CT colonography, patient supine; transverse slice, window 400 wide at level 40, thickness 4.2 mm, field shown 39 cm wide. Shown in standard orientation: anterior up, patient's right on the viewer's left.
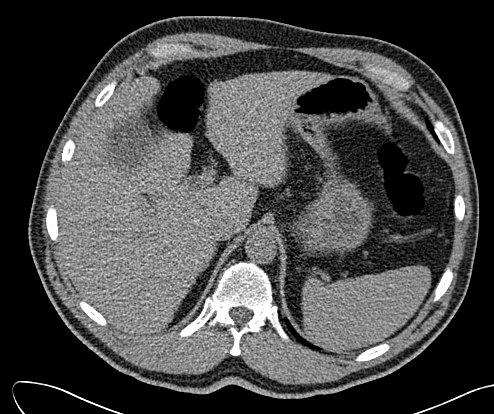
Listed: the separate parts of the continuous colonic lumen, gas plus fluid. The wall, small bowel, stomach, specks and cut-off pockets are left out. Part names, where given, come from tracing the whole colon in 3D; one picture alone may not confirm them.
Positions are pixels; a box gives two corners and an outline is an SVG path.
The slice lies about 16 cm above the top of the iliac crests. 2 separate pieces of colon lumen.
Hepatic flexure, on the patient's right, at x1=165 y1=79 x2=200 y2=128: 2.1 cm wide, gas only. Splenic flexure, on the patient's left, at outline M389 150L395 151L402 159V163L399 168L392 171L400 177L413 179L416 184L414 187L416 188L415 194L418 198L413 209L400 205L392 189L391 184L393 183L390 179L392 170L387 168L389 165L385 162L387 160L385 158Z: 1.7 cm wide, no fluid.
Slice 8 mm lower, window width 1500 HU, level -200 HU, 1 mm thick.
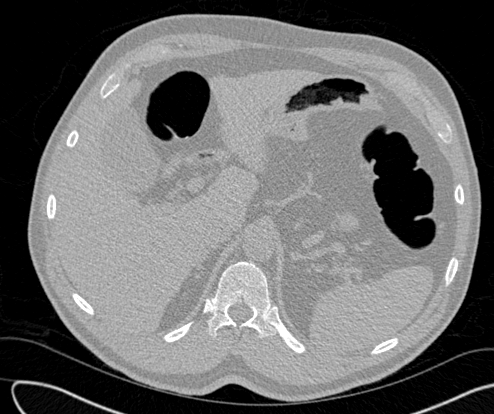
The open lumen of the colon shows in 2 places.
Hepatic flexure, on the patient's right, at x1=147 y1=72 x2=209 y2=139: 4.1 cm wide, filled with gas. Descending colon running into the splenic flexure, on the patient's left, at outline M380 128L385 135L395 132L406 139L417 156L412 170L421 169L431 181V209L412 219L427 218L433 222V237L425 245L413 247L404 242L381 213L383 208L374 191L375 180L380 177L374 171L377 161L373 157L369 161L363 151L367 137Z: 3.9 cm wide, gas only.
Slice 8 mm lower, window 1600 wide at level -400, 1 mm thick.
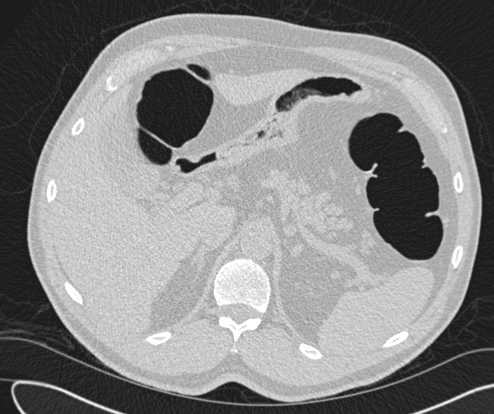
4 separate pieces of colon lumen.
Hepatic flexure, on the patient's right, at x1=137 y1=69 x2=212 y2=146: 5.2 cm wide, gas-filled, no fluid. Hepatic flexure, on the patient's right, at outline M139 129L165 146L166 148L170 149V157L167 162L161 164L154 162L142 150L139 142Z: 1.5 cm wide, no fluid. Transverse colon near the hepatic flexure, on the patient's right, at x1=188 y1=65 x2=208 y2=78: 0.6 cm wide, no fluid. Descending colon running into the splenic flexure, on the patient's left, at outline M381 113L397 117L401 123L398 133L406 131L414 136L423 156L420 167L428 168L436 180L437 208L423 215L437 216L442 234L435 252L428 258L407 257L380 234L374 222V213L380 209L373 207L367 196L369 179L378 177L373 173L378 163L375 161L364 170L350 154L349 140L356 125Z: 4.7 cm wide, no fluid.